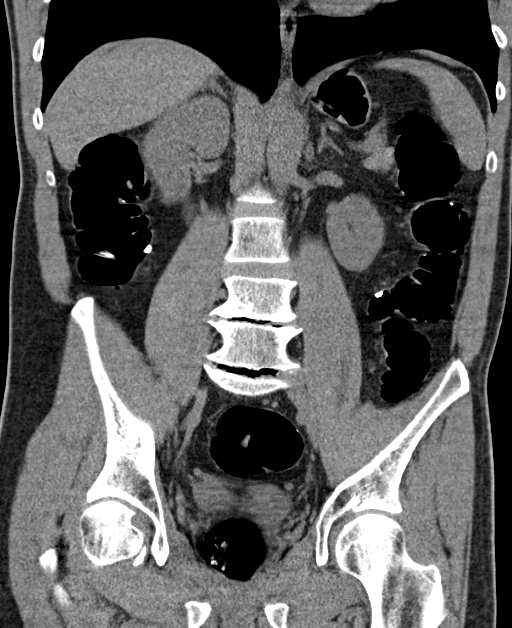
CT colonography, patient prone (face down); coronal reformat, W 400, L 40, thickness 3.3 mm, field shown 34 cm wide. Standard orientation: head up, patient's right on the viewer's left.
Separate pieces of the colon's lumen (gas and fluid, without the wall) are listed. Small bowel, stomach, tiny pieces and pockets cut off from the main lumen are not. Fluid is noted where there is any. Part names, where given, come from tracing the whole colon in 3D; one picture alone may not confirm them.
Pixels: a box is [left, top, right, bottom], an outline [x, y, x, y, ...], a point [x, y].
The open lumen of the colon shows in 9 places.
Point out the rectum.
[205, 526, 255, 575], 2.4 cm wide, part gas, part fluid.
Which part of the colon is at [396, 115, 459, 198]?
Descending colon near the left colic (splenic) flexure, 2.9 cm wide.
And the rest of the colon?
Stretch from the hepatic flexure to the cecum-ascending junction, on the patient's right, [71, 136, 149, 283], 3.1 cm wide, gas-filled; some tagged residue lies along the wall.
Sigmoid colon near the rectum, near the midline, [214, 408, 301, 473], 3.0 cm wide.
Sigmoid-descending junction, on the patient's left, outline [385, 292, 393, 302, 394, 306, 390, 314, 388, 312, 387, 314, 381, 317, 374, 316, 370, 311, 371, 302, 373, 299, 380, 299], 1.2 cm wide.
Sigmoid colon near the descending colon, on the patient's left, [383, 333, 428, 400], 2.0 cm wide.
Sigmoid-descending junction, on the patient's left, [385, 319, 410, 332], 0.8 cm wide.
Descending colon near the sigmoid colon, on the patient's left, outline [429, 254, 446, 261, 449, 260, 445, 255, 450, 254, 459, 261, 458, 265, 452, 265, 455, 270, 454, 284, 452, 297, 446, 304, 447, 311, 441, 315, 437, 309, 433, 312, 435, 320, 428, 320, 426, 315, 420, 320, 416, 316, 405, 314, 402, 307, 396, 303, 394, 295, 400, 283, 405, 282, 408, 287, 425, 287, 426, 284, 415, 274, 418, 271, 434, 277, 440, 275, 439, 272, 421, 264, 421, 260], 2.0 cm wide.
Descending colon, on the patient's left, [413, 202, 467, 250], 2.7 cm wide.